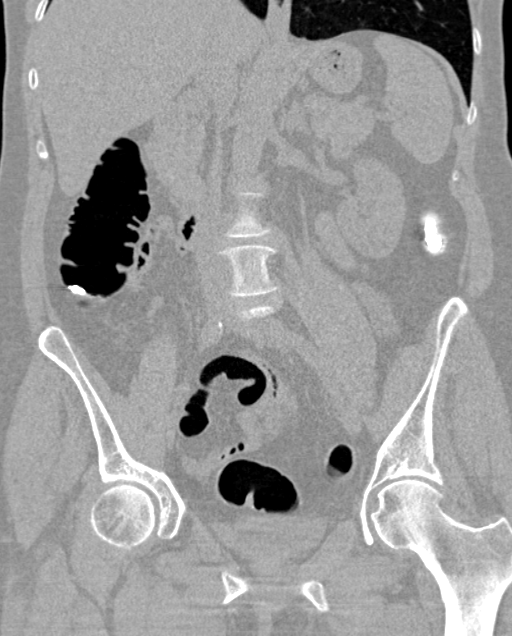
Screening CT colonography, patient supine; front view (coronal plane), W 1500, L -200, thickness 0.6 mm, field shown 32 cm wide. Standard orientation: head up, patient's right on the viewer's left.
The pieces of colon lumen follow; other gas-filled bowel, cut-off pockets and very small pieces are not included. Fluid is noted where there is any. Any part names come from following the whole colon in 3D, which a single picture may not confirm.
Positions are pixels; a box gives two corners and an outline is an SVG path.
Colon lumen: 4 pieces.
1. Ascending colon near the hepatic flexure, on the patient's right: outline M121 138L137 147L145 174V190L139 188L137 192L146 195L149 208L143 220L131 216L138 226L129 222L125 225L134 230L137 238L122 243L132 248L131 263L117 261L114 265L118 274H124L123 282L107 295H93L79 284L65 283L62 265H78L62 255V246L71 234L70 224L76 222L70 218L80 205L79 198L90 199L86 191L96 166L104 163L102 155L107 150H119L114 143Z; 3.4 cm wide; gas-filled; some tagged residue lies along the wall.
2. Sigmoid colon, near the midline: x1=219 y1=461 x2=295 y2=510; 2.3 cm wide.
3. Sigmoid colon, on the patient's left: x1=330 y1=447 x2=351 y2=471; 1.2 cm wide.
4. Descending colon, on the patient's left: x1=421 y1=210 x2=444 y2=255; 1.1 cm wide; fluid-filled, almost no gas, tagged bright, near 1780 HU.